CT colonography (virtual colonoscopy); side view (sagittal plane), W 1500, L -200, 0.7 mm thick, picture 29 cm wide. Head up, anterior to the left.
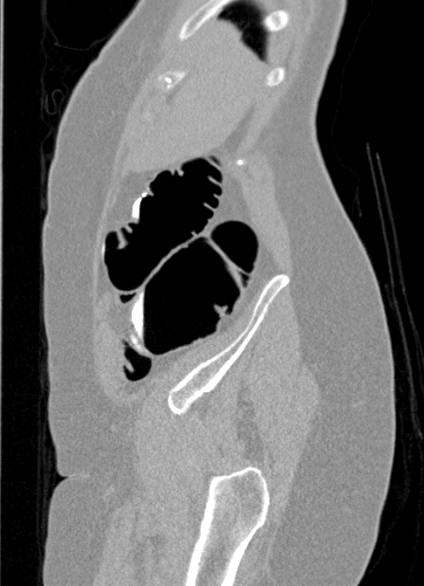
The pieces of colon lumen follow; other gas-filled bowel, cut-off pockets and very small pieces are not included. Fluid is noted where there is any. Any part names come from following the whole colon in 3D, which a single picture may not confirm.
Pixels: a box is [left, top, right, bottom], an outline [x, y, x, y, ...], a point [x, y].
The fluid lies against the front wall of the bowel, so the patient is prone (face down).
The plane lies 13 cm right of the midline. The open lumen of the colon shows in 3 places.
1. Colon: outline [196, 159, 205, 160, 220, 174, 220, 180, 210, 174, 206, 177, 220, 188, 219, 194, 212, 194, 217, 200, 215, 207, 202, 202, 212, 214, 200, 231, 193, 229, 188, 239, 162, 256, 136, 287, 116, 287, 102, 253, 107, 236, 115, 233, 115, 248, 124, 249, 129, 243, 122, 229, 131, 234, 129, 223, 137, 225, 140, 221, 133, 215, 135, 201, 152, 188, 151, 182, 160, 173, 176, 172, 182, 177, 184, 164]; 4.1 cm wide; a little fluid, tagged (890 HU), fluid at [133, 189, 151, 218].
2. Colon: outline [200, 237, 219, 255, 238, 290, 231, 310, 227, 310, 227, 304, 214, 303, 212, 307, 218, 316, 214, 330, 189, 343, 161, 353, 137, 348, 130, 329, 131, 313, 140, 292, 146, 290, 146, 285, 174, 254]; 4.9 cm wide; fluid fills about 10%, tagged bright, near 620 HU, up to 12 mm deep, fluid at [130, 291, 146, 349].
3. Colon: outline [230, 221, 243, 223, 254, 234, 256, 252, 249, 272, 237, 265, 212, 238, 212, 234, 218, 226]; 2.3 cm wide.